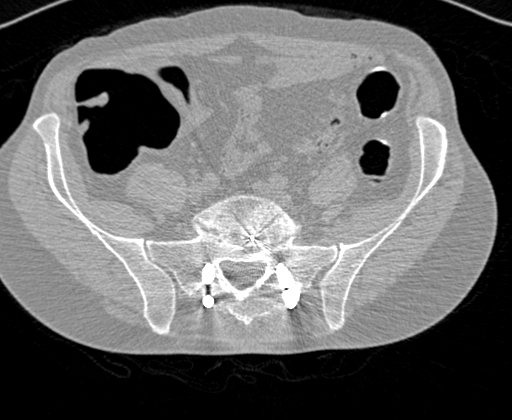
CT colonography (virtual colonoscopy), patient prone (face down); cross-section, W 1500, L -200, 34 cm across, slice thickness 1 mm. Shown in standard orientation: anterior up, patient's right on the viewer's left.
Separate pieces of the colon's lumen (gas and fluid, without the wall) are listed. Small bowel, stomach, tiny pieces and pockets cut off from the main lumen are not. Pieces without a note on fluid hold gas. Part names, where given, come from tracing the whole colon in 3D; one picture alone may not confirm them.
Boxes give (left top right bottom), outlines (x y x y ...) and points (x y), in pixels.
The slice lies about 5 cm below the top of the iliac crests. The open lumen of the colon shows in 4 places.
| Part | Side | Place | Width | Content |
| --- | --- | --- | --- | --- |
| cecum near the ascending colon | on the patient's right | (76 70 179 173) | 4.1 cm | gas |
| cecum | on the patient's right | outline (169 67 176 67 182 71 188 85 186 90 187 100 180 88 172 82 165 80 161 76 161 70 163 68) | 1.1 cm | gas |
| sigmoid colon | on the patient's left | (357 72 398 117) | 2.4 cm | gas, with bright residue at its wall |
| junction of the sigmoid and descending colon | on the patient's left | (360 140 388 174) | 1.6 cm | gas |